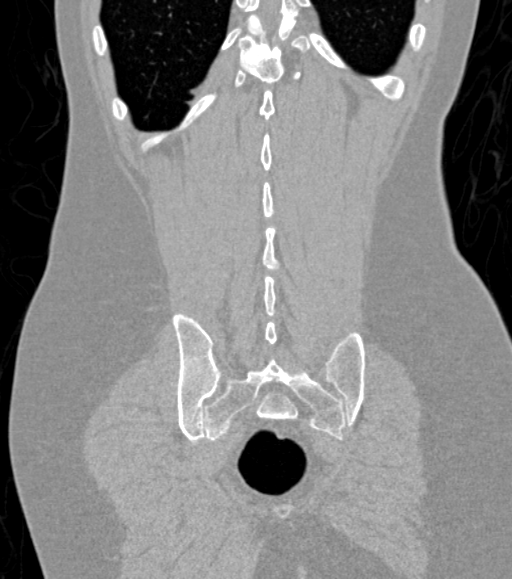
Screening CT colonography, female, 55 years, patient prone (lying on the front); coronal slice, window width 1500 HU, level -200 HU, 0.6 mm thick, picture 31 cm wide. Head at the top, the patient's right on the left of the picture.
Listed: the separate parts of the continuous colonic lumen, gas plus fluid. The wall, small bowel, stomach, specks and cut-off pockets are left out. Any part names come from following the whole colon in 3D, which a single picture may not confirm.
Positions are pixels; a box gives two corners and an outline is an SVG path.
One piece of colon lumen.
1. Rectum near the sigmoid colon, near the midline: x1=239 y1=431 x2=305 y2=494; 3.3 cm wide; gas only.